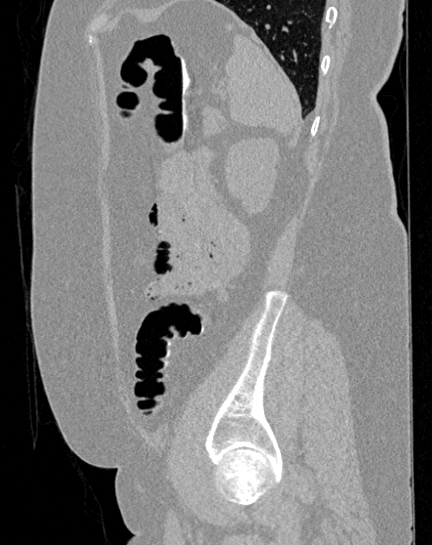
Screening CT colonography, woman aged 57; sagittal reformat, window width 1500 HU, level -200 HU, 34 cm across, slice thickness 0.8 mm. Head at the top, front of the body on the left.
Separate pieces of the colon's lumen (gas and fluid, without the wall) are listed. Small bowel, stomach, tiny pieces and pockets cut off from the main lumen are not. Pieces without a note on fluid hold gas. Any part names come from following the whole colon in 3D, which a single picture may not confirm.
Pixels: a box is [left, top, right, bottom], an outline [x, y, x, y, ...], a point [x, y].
Position: supine, as the fluid layers on the back side.
The plane lies 9 cm left of the midline. Colon lumen: 3 pieces.
1. Transverse colon near the splenic flexure: [117, 92, 137, 109]; 1.4 cm wide.
2. Descending colon running into the splenic flexure: outline [159, 35, 168, 37, 174, 55, 184, 61, 188, 79, 185, 92, 180, 95, 180, 100, 184, 102, 180, 103, 180, 115, 185, 116, 185, 127, 176, 139, 170, 141, 165, 140, 156, 128, 158, 115, 174, 112, 159, 106, 167, 99, 153, 90, 155, 74, 162, 67, 145, 56, 137, 62, 146, 73, 141, 84, 135, 86, 121, 75, 122, 66, 135, 43]; 2.5 cm wide; 5% of it is fluid, tagged bright, near 670 HU, up to 7 mm deep, fluid at [180, 60, 188, 94] and [182, 115, 185, 129].
3. Sigmoid colon near the descending colon: outline [172, 303, 178, 306, 185, 304, 191, 314, 199, 318, 200, 329, 197, 333, 187, 330, 183, 336, 174, 325, 170, 325, 167, 330, 172, 335, 166, 334, 159, 338, 165, 342, 165, 353, 158, 358, 162, 367, 156, 372, 161, 376, 155, 381, 162, 383, 163, 390, 152, 397, 153, 406, 140, 408, 138, 402, 151, 399, 135, 393, 136, 383, 144, 380, 136, 376, 138, 371, 143, 371, 136, 361, 142, 357, 136, 350, 137, 336, 149, 313]; 1.9 cm wide; gas-filled; some tagged residue lies along the wall.